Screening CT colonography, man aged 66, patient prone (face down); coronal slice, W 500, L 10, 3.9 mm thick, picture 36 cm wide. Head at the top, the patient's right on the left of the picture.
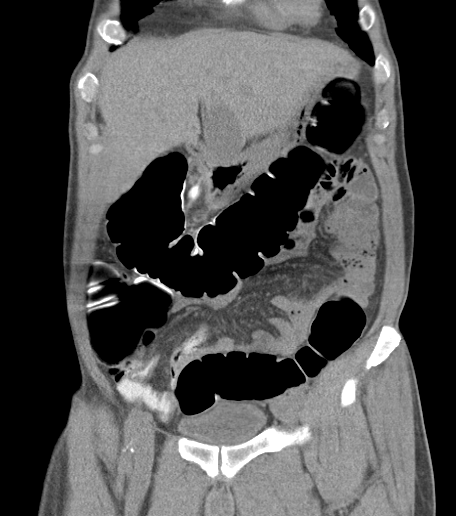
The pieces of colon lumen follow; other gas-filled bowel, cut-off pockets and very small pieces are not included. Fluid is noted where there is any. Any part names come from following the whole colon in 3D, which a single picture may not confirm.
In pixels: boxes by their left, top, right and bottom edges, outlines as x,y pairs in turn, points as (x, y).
5 separate pieces of colon lumen.
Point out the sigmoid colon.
Across the midline, outline (234,352,243,353,246,359,254,353,268,355,277,364,291,360,304,379,261,398,230,398,214,390,212,402,204,409,194,413,183,411,177,389,180,376,189,364,202,363,208,355,220,354,226,358), 3.4 cm wide; on the patient's left, outline (304,348,308,348,323,360,323,363,320,365,315,374,310,376,305,371,296,357,298,352), 1.4 cm wide.
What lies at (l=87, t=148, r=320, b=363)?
Transverse colon and cecum, joined on this picture, 5.3 cm wide, a little fluid, fluid at (l=189, t=251, r=204, b=257).
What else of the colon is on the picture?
Splenic flexure running into the transverse colon, on the patient's left, (l=309, t=81, r=359, b=149), 3.0 cm wide, both gas and fluid.
Sigmoid-descending junction, on the patient's left, (l=310, t=301, r=364, b=357), 3.4 cm wide.